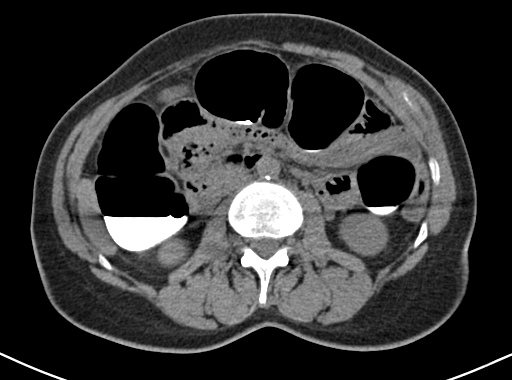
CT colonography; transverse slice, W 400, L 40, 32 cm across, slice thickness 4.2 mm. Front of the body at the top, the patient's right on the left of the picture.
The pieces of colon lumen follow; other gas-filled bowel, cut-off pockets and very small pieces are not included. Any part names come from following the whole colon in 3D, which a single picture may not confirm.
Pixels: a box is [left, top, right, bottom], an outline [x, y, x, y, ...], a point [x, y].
Patient supine (face up): fluid settles along the back wall.
Height: about 7 cm above the top of the iliac crests. 5 separate pieces of colon lumen.
| Part | Side | Place | Width | Content |
| --- | --- | --- | --- | --- |
| ascending colon | on the patient's right | [97, 178, 186, 250] | 4.2 cm | about 45% fluid, contrast-tagged, about 940 HU, up to 24 mm deep, fluid at [104, 213, 186, 250] |
| hepatic flexure running into the ascending colon | on the patient's right | [100, 105, 162, 172] | 3.1 cm | no fluid |
| transverse colon | near the midline | [197, 51, 287, 124] | 4.0 cm | under 5% fluid, tagged (640 HU), up to 4 mm deep, fluid at [234, 119, 251, 124] |
| transverse colon | on the patient's left | [290, 65, 362, 147] | 3.7 cm | gas-filled, no fluid |
| descending colon | on the patient's left | [360, 158, 411, 213] | 2.9 cm | about 10% fluid, tagged (710 HU), up to 8 mm deep, fluid at [368, 202, 396, 213] |